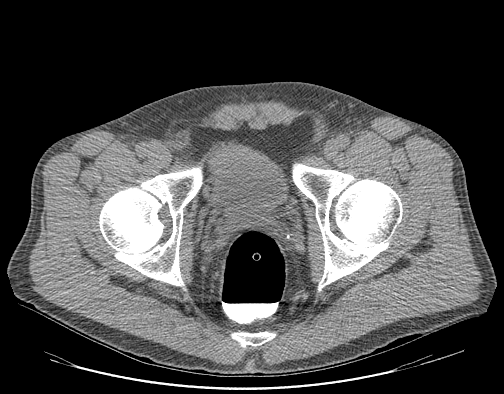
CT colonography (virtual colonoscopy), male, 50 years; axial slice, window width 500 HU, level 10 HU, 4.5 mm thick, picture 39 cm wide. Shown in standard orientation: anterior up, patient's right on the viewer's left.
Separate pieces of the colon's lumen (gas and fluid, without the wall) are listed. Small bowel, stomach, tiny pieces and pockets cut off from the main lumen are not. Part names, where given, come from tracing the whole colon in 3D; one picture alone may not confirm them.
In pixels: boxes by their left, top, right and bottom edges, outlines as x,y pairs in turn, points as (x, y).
Position: supine (face up), as the fluid layers on the posterior side.
Level: about 16 cm below the top of the iliac crests. The open lumen of the colon shows in one place.
1. Rectum, near the midline: (l=222, t=234, r=284, b=323); 4.6 cm wide; about 20% fluid, tagged (980 HU), up to 19 mm deep, fluid at (l=222, t=300, r=278, b=323).
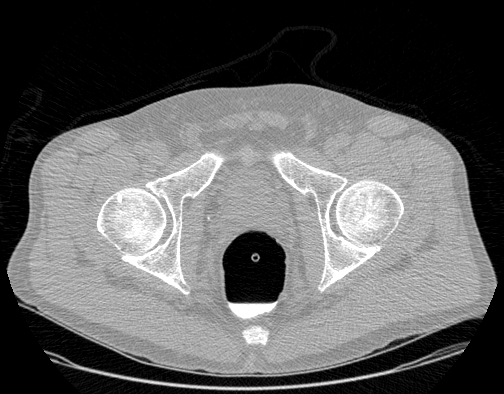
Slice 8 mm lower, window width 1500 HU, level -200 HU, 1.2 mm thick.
Colon lumen: one piece.
1. Rectum, near the midline: (l=223, t=232, r=284, b=317); 4.7 cm wide; fluid fills about 15%, tagged bright, near 960 HU, up to 14 mm deep, fluid at (l=228, t=300, r=276, b=317).
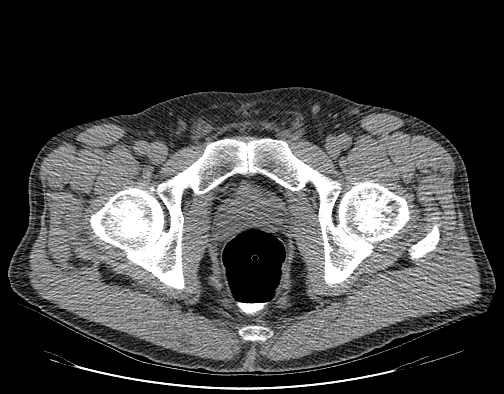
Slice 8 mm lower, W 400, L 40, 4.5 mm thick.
Colon lumen: one piece.
1. Rectum, near the midline: (l=223, t=232, r=284, b=311); 4.3 cm wide; 5% of it is fluid, tagged (830 HU), up to 10 mm deep, fluid at (l=238, t=299, r=267, b=311).